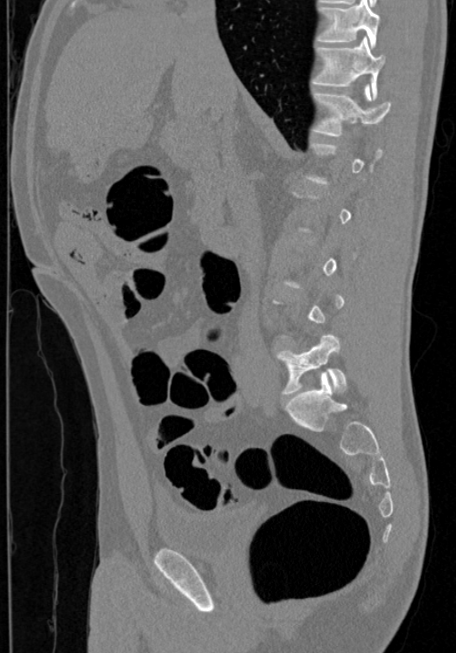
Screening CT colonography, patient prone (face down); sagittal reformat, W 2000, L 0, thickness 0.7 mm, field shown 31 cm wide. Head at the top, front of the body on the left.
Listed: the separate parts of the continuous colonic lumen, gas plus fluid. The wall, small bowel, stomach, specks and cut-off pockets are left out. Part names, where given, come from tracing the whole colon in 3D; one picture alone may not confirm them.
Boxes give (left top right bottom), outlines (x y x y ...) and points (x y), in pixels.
The plane lies 2 cm right of the midline. The open lumen of the colon shows in 6 places.
1. Transverse colon: (107 166 172 240); 3.7 cm wide; gas-filled, no fluid.
2. Transverse colon: (140 234 166 251); 0.8 cm wide; filled with gas.
3. Sigmoid colon: outline (180 445 192 449 193 455 190 462 192 467 204 469 209 480 213 479 218 482 219 491 214 507 209 509 197 507 184 498 182 493 185 488 173 485 166 475 164 462 167 453 171 448); 2.0 cm wide; filled with gas.
4. Sigmoid colon: (236 448 270 488); 2.1 cm wide; filled with gas.
5. Rectum: (250 501 369 602); 6.4 cm wide; filled with gas.
6. Rectosigmoid region: outline (286 434 306 442 345 474 351 488 348 498 337 499 283 485 277 476 271 449 274 442); 3.1 cm wide; gas only.